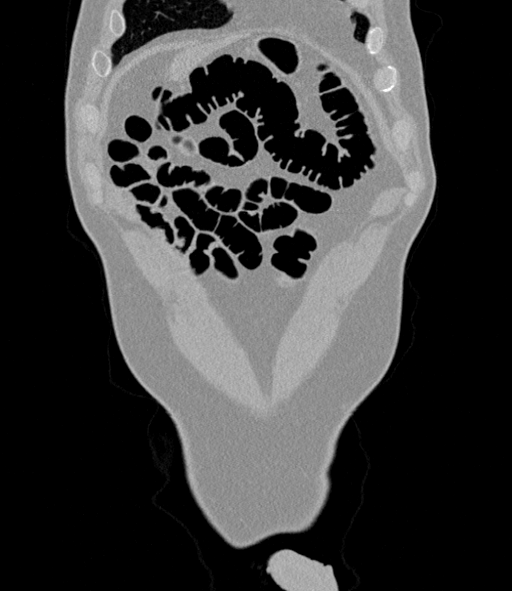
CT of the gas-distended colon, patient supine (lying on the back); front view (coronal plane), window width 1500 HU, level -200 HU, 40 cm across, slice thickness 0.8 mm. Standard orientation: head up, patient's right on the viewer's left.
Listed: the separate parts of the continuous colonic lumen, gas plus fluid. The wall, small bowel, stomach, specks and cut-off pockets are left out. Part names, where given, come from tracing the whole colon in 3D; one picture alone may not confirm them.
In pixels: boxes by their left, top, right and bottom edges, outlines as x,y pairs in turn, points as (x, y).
The open lumen of the colon shows in 3 places.
1. Transverse colon, across the midline: outline (225,54,234,64,239,57,244,65,258,62,288,86,297,111,293,135,319,133,320,155,332,144,338,163,351,156,339,140,354,134,338,135,348,126,336,124,353,113,333,119,337,110,325,111,321,96,345,88,363,117,374,149,368,157,372,166,364,164,346,186,339,175,337,188,318,183,319,171,311,180,313,170,304,174,305,165,289,171,291,158,282,168,283,160,274,160,276,153,265,148,274,136,259,137,258,127,265,124,258,121,261,108,251,117,237,107,245,94,240,89,221,106,213,94,215,109,207,102,209,113,197,101,205,119,195,123,186,113,188,125,180,130,163,115,167,129,158,119,163,103,191,94,193,71,202,68,207,76,207,66); 2.8 cm wide; gas-filled, no fluid.
2. Sigmoid colon, on the patient's left: outline (298,230,310,236,314,240,315,247,307,251,309,254,308,258,298,257,296,259,300,263,305,264,305,269,299,277,293,277,275,266,272,263,272,257,279,252,274,247,275,241,283,236,293,238); 1.8 cm wide; filled with gas.
3. Transverse colon near the left colic (splenic) flexure, on the patient's left: (l=320, t=73, r=340, b=91); 1.0 cm wide; no fluid.